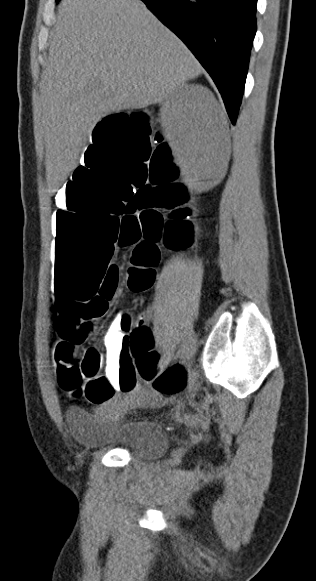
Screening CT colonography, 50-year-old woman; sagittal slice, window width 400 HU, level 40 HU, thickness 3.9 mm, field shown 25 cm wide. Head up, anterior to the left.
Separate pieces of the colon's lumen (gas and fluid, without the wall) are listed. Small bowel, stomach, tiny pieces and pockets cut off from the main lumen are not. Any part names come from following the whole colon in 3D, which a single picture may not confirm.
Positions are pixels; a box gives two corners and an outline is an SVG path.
The fluid lies against the anterior wall of the bowel, so the patient is prone (face down).
The plane lies 6 cm right of the midline. The open lumen of the colon shows in 8 places.
1. Transverse colon running into the right colic (hepatic) flexure: outline M120 114L128 119L144 118L149 127L144 132L149 154L141 160L145 179L139 185L127 182L132 192L125 200H118L123 206L121 213L107 212L117 218V232L95 291L86 299L53 293L50 271L56 263L52 261V216L58 211L78 213L67 205L58 206L56 195L69 181L76 183L73 176L79 167L92 169L85 162V154L90 146H98L93 140L97 125Z; 4.7 cm wide; fluid fills about 5%, tagged bright, near 580 HU, up to 9 mm deep, fluid at x1=55 y1=189 x2=66 y2=207, x1=52 y1=215 x2=56 y2=236, x1=52 y1=239 x2=55 y2=257 and x1=50 y1=267 x2=55 y2=293.
2. Transverse colon: outline M57 298L82 304L83 305L80 310V313L78 315H71L62 312L57 306Z; 1.1 cm wide; filled with gas.
3. Sigmoid colon: x1=132 y1=329 x2=151 y2=356; 1.5 cm wide; filled with gas.
4. Sigmoid colon: outline M151 352H153L156 356V361L150 371L149 377H147L143 375L140 371L137 364V359L142 356L150 354Z; 1.2 cm wide; gas only.
5. Right colic (hepatic) flexure running into the ascending colon: x1=150 y1=144 x2=176 y2=182; 1.6 cm wide; no fluid.
6. Ascending colon near the right colic (hepatic) flexure: x1=154 y1=184 x2=184 y2=206; 1.7 cm wide; gas-filled, no fluid.
7. Upper rectum or lowest sigmoid colon: x1=155 y1=367 x2=183 y2=390; 1.6 cm wide; gas only.
8. Ascending colon near the cecum: x1=166 y1=220 x2=190 y2=248; 1.8 cm wide; filled with gas.